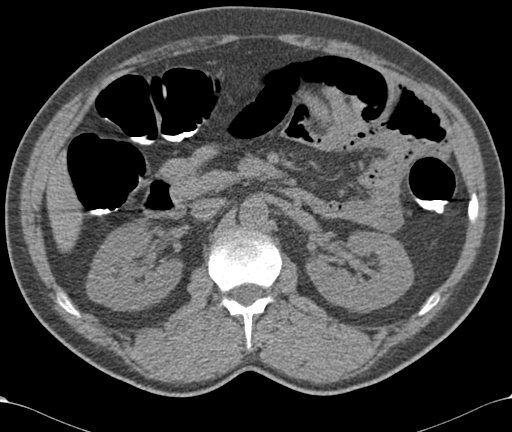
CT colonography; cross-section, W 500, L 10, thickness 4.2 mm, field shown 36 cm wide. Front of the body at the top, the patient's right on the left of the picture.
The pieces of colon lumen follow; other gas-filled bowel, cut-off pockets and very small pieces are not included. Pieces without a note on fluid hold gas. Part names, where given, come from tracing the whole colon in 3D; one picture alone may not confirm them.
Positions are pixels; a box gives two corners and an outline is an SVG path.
The fluid lies against the back wall of the bowel, so the patient is supine.
Level: about 10 cm above the top of the iliac crests. 5 separate pieces of colon lumen.
1. Ascending colon, on the patient's right: x1=69 y1=135 x2=136 y2=208; 3.9 cm wide; gas-filled; some tagged residue lies along the wall.
2. Transverse colon near the right colic (hepatic) flexure, on the patient's right: outline M126 76L140 77L145 83L147 91L144 96L152 112L156 132L154 137L150 138V142L133 140L119 123L103 115L97 108L99 96L103 97L114 82Z; 2.9 cm wide; about 5% fluid, tagged (490 HU), up to 8 mm deep, fluid at x1=131 y1=133 x2=151 y2=143.
3. Ascending colon near the right colic (hepatic) flexure, on the patient's right: x1=123 y1=144 x2=143 y2=171; 0.7 cm wide.
4. Transverse colon, on the patient's right: x1=153 y1=69 x2=212 y2=140; 3.0 cm wide; 5% of it is fluid, contrast-tagged, about 1090 HU, fluid at x1=164 y1=129 x2=195 y2=140.
5. Descending colon, on the patient's left: x1=410 y1=159 x2=453 y2=211; 2.8 cm wide; about 15% fluid, tagged (1020 HU), up to 11 mm deep, fluid at x1=417 y1=196 x2=446 y2=211.